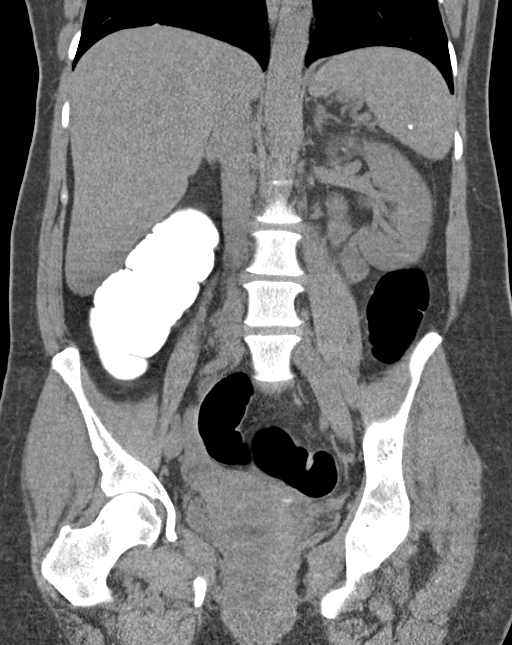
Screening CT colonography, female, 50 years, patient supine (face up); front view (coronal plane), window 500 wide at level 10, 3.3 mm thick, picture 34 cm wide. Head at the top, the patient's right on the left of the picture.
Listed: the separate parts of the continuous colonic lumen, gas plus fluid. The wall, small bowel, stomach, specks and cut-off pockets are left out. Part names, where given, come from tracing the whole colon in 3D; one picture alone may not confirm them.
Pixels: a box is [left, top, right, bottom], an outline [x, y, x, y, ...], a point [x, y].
The open lumen of the colon shows in 4 places.
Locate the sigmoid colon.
Near the midline, [200, 376, 247, 460], 2.6 cm wide, no fluid; near the midline, outline [277, 430, 289, 438, 295, 449, 304, 450, 306, 454, 301, 473, 303, 477, 312, 469, 318, 454, 327, 455, 331, 459, 335, 481, 326, 493, 306, 494, 279, 473, 270, 472, 259, 464, 257, 440, 268, 432], 2.5 cm wide, gas only.
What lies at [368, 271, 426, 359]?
Descending colon near the sigmoid colon, 3.2 cm wide, filled with gas.
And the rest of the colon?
Ascending colon, on the patient's right, outline [182, 211, 196, 211, 214, 227, 217, 240, 212, 247, 212, 266, 196, 282, 194, 298, 169, 327, 163, 343, 143, 358, 142, 373, 118, 377, 105, 367, 92, 334, 96, 293, 111, 275, 126, 269, 132, 271, 126, 263, 130, 253, 153, 233, 156, 225], 5.2 cm wide, filled with fluid, tagged bright, near 610 HU.